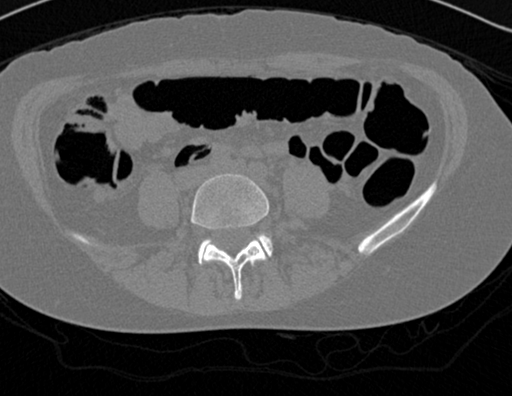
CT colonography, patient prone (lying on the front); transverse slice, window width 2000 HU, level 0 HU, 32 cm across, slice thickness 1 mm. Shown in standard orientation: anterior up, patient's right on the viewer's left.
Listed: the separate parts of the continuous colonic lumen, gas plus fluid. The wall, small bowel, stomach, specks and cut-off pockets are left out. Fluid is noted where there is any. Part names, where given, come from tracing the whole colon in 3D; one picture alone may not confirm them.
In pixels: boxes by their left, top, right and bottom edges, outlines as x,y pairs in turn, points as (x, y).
Level: at the top of the iliac crests. The open lumen of the colon shows in 7 places.
1. Ascending colon, on the patient's right: outline (66,124,72,126,69,128,76,133,104,135,106,150,113,156,111,180,114,187,109,181,99,182,89,175,84,175,74,183,60,175,57,163,61,160,55,146); 2.7 cm wide.
2. Ascending colon, on the patient's right: (l=89, t=97, r=105, b=111); 0.5 cm wide.
3. Ascending colon, on the patient's right: (l=117, t=151, r=131, b=178); 0.8 cm wide.
4. Transverse colon, across the midline: (l=133, t=77, r=358, b=129); 3.1 cm wide.
5. Transverse colon, on the patient's left: (l=362, t=83, r=370, b=108); 0.5 cm wide.
6. Sigmoid-descending junction, on the patient's left: (l=363, t=158, r=413, b=205); 2.2 cm wide.
7. Transverse colon, on the patient's left: (l=364, t=82, r=427, b=153); 3.1 cm wide.